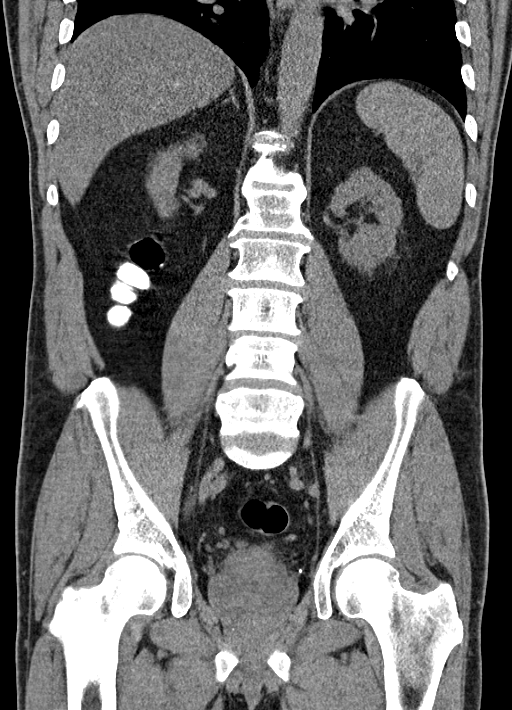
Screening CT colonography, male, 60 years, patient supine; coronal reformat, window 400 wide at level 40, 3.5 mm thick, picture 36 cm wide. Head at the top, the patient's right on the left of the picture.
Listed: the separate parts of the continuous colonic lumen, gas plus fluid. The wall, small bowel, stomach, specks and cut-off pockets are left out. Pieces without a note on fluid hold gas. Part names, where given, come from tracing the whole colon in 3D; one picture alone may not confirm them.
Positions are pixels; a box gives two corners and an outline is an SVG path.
The open lumen of the colon shows in 5 places.
1. Colon, on the patient's right: x1=109 y1=306 x2=129 y2=324; 1.3 cm wide; fluid-filled, almost no gas, tagged bright, near 760 HU.
2. Colon, on the patient's right: outline M122 263H130L135 265L146 275L147 278V285L144 288L133 285L127 286L133 294V298L129 302L119 301L118 299L114 298L112 293V289L114 287L119 283L124 282L118 277V271Z; 1.4 cm wide; filled with fluid, tagged (800 HU).
3. Colon, on the patient's right: x1=134 y1=239 x2=161 y2=265; 1.7 cm wide.
4. Colon, near the midline: x1=244 y1=503 x2=262 y2=525; 1.2 cm wide.
5. Colon, near the midline: x1=263 y1=506 x2=286 y2=530; 1.4 cm wide.